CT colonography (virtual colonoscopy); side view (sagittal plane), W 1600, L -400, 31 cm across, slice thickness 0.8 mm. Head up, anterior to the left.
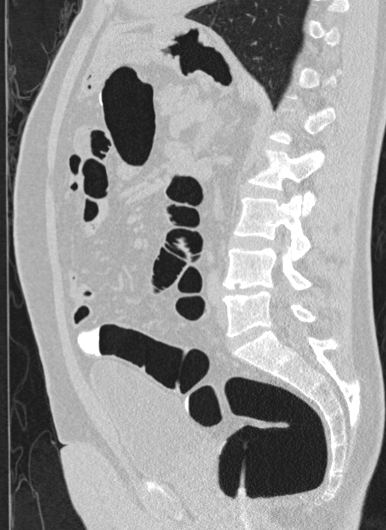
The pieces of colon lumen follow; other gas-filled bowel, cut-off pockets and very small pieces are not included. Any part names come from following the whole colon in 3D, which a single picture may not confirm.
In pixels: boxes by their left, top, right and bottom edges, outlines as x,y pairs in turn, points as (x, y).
Patient prone (face down): fluid settles along the anterior wall.
The plane lies 2 cm left of the midline. The open lumen of the colon shows in 4 places.
1. Sigmoid colon: outline (111,324,180,349,182,360,193,349,201,351,208,361,206,372,182,392,177,379,173,387,166,386,146,371,144,363,140,366,114,353,94,355,83,351,78,342,80,332); 2.8 cm wide; fluid fills about 10%, contrast-tagged, about 550 HU, up to 19 mm deep, fluid at (l=78, t=326, r=101, b=355).
2. Transverse colon: (l=102, t=67, r=154, b=165); 4.0 cm wide; gas-filled, no fluid.
3. Rectosigmoid region: (l=189, t=386, r=220, b=425); 2.3 cm wide; gas-filled; some tagged residue lies along the wall.
4. Rectum near the sigmoid colon: (l=219, t=377, r=326, b=497); 5.3 cm wide; gas-filled; some tagged residue lies along the wall.